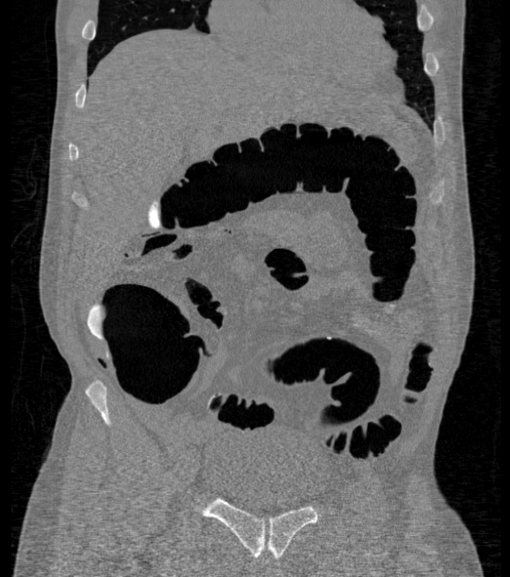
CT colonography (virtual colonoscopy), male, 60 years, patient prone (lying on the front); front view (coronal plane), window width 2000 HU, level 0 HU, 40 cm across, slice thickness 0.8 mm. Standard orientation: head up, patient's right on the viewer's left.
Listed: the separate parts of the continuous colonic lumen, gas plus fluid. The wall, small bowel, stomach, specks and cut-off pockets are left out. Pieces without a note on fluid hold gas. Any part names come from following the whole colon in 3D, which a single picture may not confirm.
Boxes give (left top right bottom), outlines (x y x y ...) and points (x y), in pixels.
The open lumen of the colon shows in 10 places.
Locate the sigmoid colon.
On the patient's right, (210 396 220 409), 0.7 cm wide, gas-filled; some tagged residue lies along the wall; near the midline, outline (231 395 236 397 237 406 244 400 244 407 246 409 250 407 253 401 256 406 265 404 272 410 271 420 264 425 258 425 252 428 246 426 242 428 232 424 230 421 219 419 218 417 222 406), 1.6 cm wide; on the patient's left, outline (321 339 338 339 357 347 371 356 378 369 373 401 354 418 334 421 333 417 332 421 326 414 331 406 342 405 334 399 332 388 345 383 353 374 350 370 332 382 324 379 325 367 321 367 313 379 295 379 288 383 276 378 273 369 276 360 295 346), 2.6 cm wide; on the patient's left, (334 435 345 452), 0.7 cm wide; on the patient's left, outline (384 416 390 416 400 424 398 435 389 440 383 447 383 451 378 452 377 455 374 455 374 452 369 448 366 456 354 456 350 451 353 431 360 426 361 434 365 439 368 423 376 424 382 428 383 425 380 419), 1.7 cm wide; on the patient's left, outline (419 344 428 346 430 348 430 351 422 356 425 358 426 363 431 370 429 371 430 374 428 376 428 380 425 383 425 386 422 389 417 390 409 388 406 385 408 382 408 376 411 372 410 362 414 356 413 352), 1.5 cm wide.
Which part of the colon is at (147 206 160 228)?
Transverse colon near the right colic (hepatic) flexure, 1.0 cm wide, 90% of it is fluid, contrast-tagged, about 1060 HU, fluid at (147 207 160 225).
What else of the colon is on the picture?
Cecum, on the patient's right, outline (94 305 97 305 101 326 101 337 91 332 87 322 89 312), 1.0 cm wide, fluid-filled, almost no gas, tagged bright, near 760 HU.
Cecum, on the patient's right, (103 285 204 403), 5.9 cm wide.
Transverse colon, across the midline, outline (286 124 295 126 297 139 305 124 321 126 327 138 333 129 347 128 363 141 381 139 398 159 393 170 403 167 412 177 414 193 404 197 415 201 413 224 400 229 412 232 414 256 397 298 374 296 374 285 384 277 372 272 375 252 346 194 349 176 337 192 326 185 308 191 297 180 291 191 249 200 245 208 203 224 182 227 176 215 173 228 163 224 161 199 175 184 181 188 182 179 190 180 185 174 192 165 205 161 215 167 218 149 235 143 240 154 241 142 251 138 263 153 261 136), 4.3 cm wide.